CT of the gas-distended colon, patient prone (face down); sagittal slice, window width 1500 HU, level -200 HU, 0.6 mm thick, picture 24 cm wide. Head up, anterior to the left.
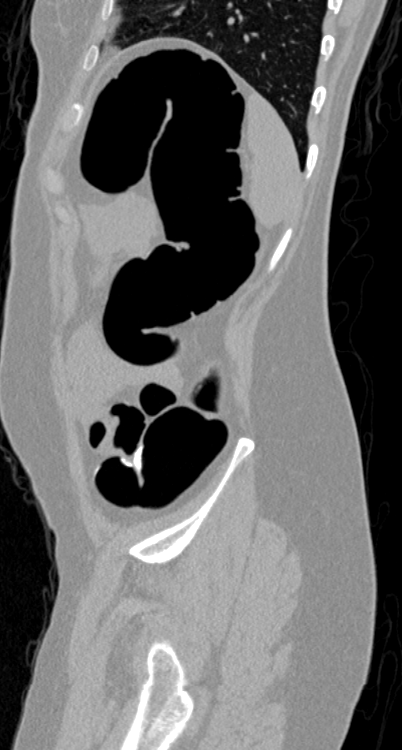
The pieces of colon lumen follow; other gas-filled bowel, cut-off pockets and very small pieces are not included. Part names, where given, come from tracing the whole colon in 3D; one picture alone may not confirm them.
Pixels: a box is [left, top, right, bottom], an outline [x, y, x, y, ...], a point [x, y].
The plane lies 9 cm left of the midline. 3 separate pieces of colon lumen.
| Part | Place | Width | Content |
| --- | --- | --- | --- |
| stretch from the descending colon to the transverse colon | outline [178, 49, 216, 61, 235, 86, 231, 95, 242, 97, 238, 144, 225, 149, 238, 156, 239, 194, 227, 200, 241, 199, 248, 206, 258, 248, 249, 274, 223, 300, 199, 313, 190, 310, 187, 319, 169, 326, 141, 328, 143, 335, 167, 336, 175, 345, 163, 360, 136, 364, 112, 349, 99, 321, 127, 262, 145, 261, 162, 245, 179, 253, 190, 248, 187, 241, 166, 237, 151, 179, 154, 149, 173, 116, 173, 101, 165, 98, 141, 177, 120, 192, 105, 192, 84, 177, 82, 148, 108, 83, 138, 57] | 4.8 cm | no fluid |
| sigmoid-descending junction | outline [176, 407, 189, 408, 207, 421, 223, 423, 226, 438, 218, 453, 186, 488, 162, 506, 121, 506, 105, 498, 96, 484, 105, 460, 118, 458, 130, 467, 142, 488, 142, 471, 126, 463, 132, 462, 138, 449, 145, 447, 144, 437, 151, 423] | 4.0 cm | under 5% fluid, tagged (860 HU), fluid at [126, 448, 143, 470] |
| descending colon | [195, 380, 216, 410] | 1.0 cm | no fluid |